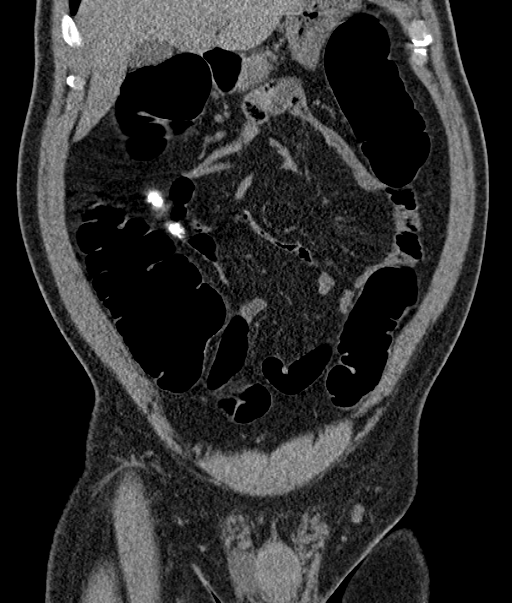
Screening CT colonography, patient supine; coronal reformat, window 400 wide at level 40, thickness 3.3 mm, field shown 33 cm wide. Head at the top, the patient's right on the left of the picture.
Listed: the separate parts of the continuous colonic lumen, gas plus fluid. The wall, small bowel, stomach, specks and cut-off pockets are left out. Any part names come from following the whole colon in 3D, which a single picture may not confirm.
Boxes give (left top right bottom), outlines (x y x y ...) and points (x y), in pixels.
The open lumen of the colon shows in 6 places.
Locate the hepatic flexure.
On the patient's right, (119 55 209 117), 3.6 cm wide, no fluid; on the patient's right, (122 116 147 123), 0.4 cm wide, filled with gas; on the patient's right, (128 125 162 156), 1.3 cm wide, gas-filled, no fluid.
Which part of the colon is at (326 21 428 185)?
Splenic flexure running into the transverse colon, 4.1 cm wide, filled with gas.
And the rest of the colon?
Cecum near the ascending colon, on the patient's right, outline (103 211 118 214 120 221 113 226 119 232 130 221 137 221 145 228 139 235 141 239 156 233 169 241 169 253 150 261 143 268 146 273 170 257 184 257 199 276 195 291 205 284 220 299 221 323 203 342 199 373 183 390 159 384 167 374 166 369 155 375 147 372 118 327 125 316 115 316 105 303 112 295 101 298 95 286 95 279 107 275 110 268 102 267 92 274 88 257 102 251 105 245 85 249 80 230 85 224 99 223), 5.5 cm wide, filled with gas.
Sigmoid-descending junction, on the patient's left, outline (386 268 410 273 414 298 402 306 398 316 385 315 394 325 382 331 389 342 376 383 356 400 341 405 336 402 336 393 328 388 331 371 341 366 352 376 358 373 355 365 343 361 351 353 340 350 342 336 369 279), 2.8 cm wide, gas-filled, no fluid.